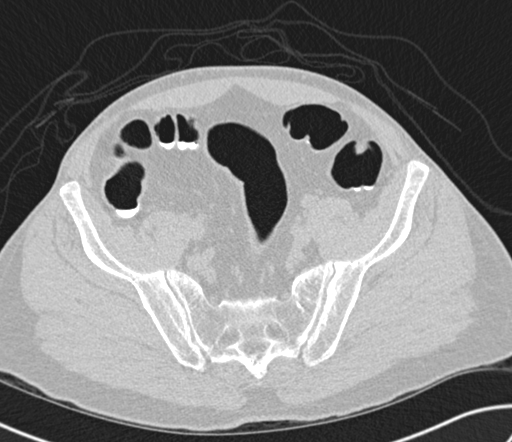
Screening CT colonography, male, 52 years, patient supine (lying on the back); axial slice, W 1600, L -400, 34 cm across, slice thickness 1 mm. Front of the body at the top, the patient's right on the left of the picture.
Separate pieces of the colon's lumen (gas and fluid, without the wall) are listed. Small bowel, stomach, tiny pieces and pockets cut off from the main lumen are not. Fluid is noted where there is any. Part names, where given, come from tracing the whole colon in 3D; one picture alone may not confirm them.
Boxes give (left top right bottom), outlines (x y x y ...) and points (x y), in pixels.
Level: about 7 cm below the top of the iliac crests. Colon lumen: 7 pieces.
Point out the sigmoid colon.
On the patient's right, (105 163 143 217), 2.1 cm wide, about 10% fluid, tagged (1170 HU), up to 9 mm deep, fluid at (116 205 138 217); on the patient's right, (122 120 150 147), 1.6 cm wide; on the patient's right, outline (168 115 173 123 173 139 175 140 175 145 170 148 161 145 159 134 155 130 155 126 159 124 161 120), 1.1 cm wide, about 20% fluid, tagged (870 HU), up to 6 mm deep, fluid at (161 140 175 148); on the patient's right, (177 115 196 148), 1.2 cm wide, about 30% fluid, contrast-tagged, about 1040 HU, up to 6 mm deep, fluid at (178 140 196 148); sigmoid colon near the rectum, near the midline, outline (228 123 248 128 268 141 284 181 284 208 264 238 259 236 249 215 245 182 209 151 210 130), 3.1 cm wide; on the patient's left, (283 105 347 148), 2.4 cm wide; sigmoid colon near the descending colon, on the patient's left, (332 142 381 187), 2.2 cm wide, gas, with bright residue at its wall.